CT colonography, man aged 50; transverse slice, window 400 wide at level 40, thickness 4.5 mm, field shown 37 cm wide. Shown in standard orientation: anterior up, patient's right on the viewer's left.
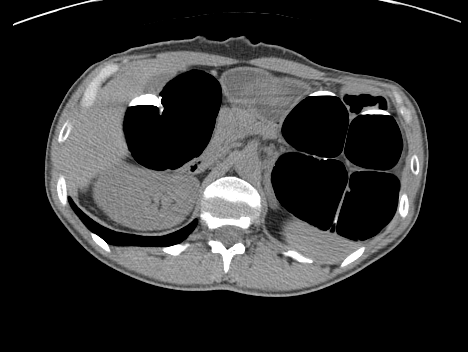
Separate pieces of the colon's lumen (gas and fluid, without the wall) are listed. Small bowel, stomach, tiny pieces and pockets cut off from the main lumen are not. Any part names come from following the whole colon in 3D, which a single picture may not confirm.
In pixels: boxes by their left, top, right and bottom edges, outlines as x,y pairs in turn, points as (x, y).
The fluid lies against the front wall of the bowel, so the patient is prone (lying on the front).
Level: about 12 cm above the iliac crests. 5 separate pieces of colon lumen.
1. Right colic (hepatic) flexure, on the patient's right: (l=126, t=72, r=220, b=169); 4.2 cm wide; about 5% fluid, tagged (1360 HU), up to 11 mm deep, fluid at (l=129, t=94, r=159, b=107).
2. Transverse colon, on the patient's left: (l=272, t=154, r=346, b=228); 4.5 cm wide; no fluid.
3. Transverse colon, on the patient's left: (l=283, t=91, r=347, b=156); 4.4 cm wide; about 5% fluid, tagged (940 HU), up to 5 mm deep, fluid at (l=309, t=91, r=333, b=96).
4. Transverse colon near the splenic flexure, on the patient's left: (l=337, t=172, r=397, b=238); 3.7 cm wide; gas-filled, no fluid.
5. Descending colon, on the patient's left: (l=346, t=110, r=401, b=168); 4.1 cm wide; fluid fills about 5%, tagged (1140 HU), up to 5 mm deep, fluid at (l=364, t=110, r=387, b=115).